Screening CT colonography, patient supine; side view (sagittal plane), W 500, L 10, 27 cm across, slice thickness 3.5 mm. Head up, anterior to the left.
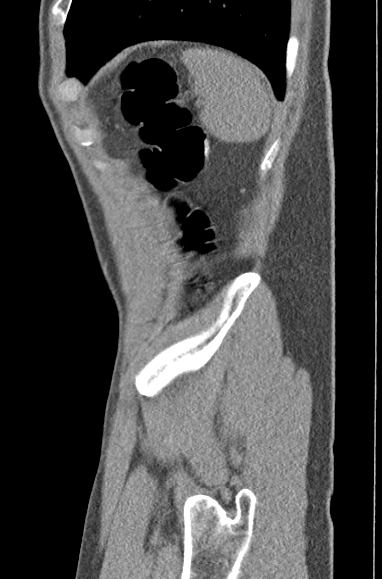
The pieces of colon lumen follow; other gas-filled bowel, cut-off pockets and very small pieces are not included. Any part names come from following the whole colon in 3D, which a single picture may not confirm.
Positions are pixels; a box gives two corners and an outline is an SVG path.
The plane lies 12 cm left of the midline. 2 separate pieces of colon lumen.
1. Descending colon running into the splenic flexure: outline M150 60L160 61L174 76L175 93L160 104L184 111L189 117L171 130L196 127L206 132L200 134L208 146L207 161L190 178L171 175L172 182L165 186L153 181L144 158V151L154 154L155 149H164L144 136L143 120L135 123L128 118L123 101L125 93L137 90L124 84L129 67Z; 3.0 cm wide; a little fluid, about 120 HU, up to 5 mm deep, fluid at x1=202 y1=138 x2=208 y2=162.
2. Descending colon: x1=186 y1=213 x2=210 y2=242; 1.2 cm wide; gas only.